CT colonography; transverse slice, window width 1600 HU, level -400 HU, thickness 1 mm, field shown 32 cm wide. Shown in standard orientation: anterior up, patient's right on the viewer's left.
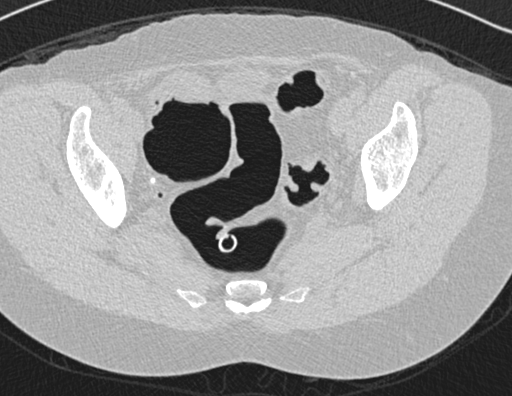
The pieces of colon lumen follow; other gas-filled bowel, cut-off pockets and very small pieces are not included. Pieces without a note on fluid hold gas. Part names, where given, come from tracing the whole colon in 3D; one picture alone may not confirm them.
Pixels: a box is [left, top, right, bottom], an outline [x, y, x, y, ...], a point [x, y].
Position: prone (face down), as the fluid layers on the anterior side.
Level: about 10 cm below the iliac crests. 4 separate pieces of colon lumen.
| Part | Side | Place | Width | Content |
| --- | --- | --- | --- | --- |
| cecum | on the patient's right | [144, 82, 230, 180] | 4.8 cm | about 10% fluid, untagged (20 HU), up to 14 mm deep, fluid at [170, 82, 218, 104] |
| sigmoid colon near the rectum | near the midline | outline [255, 91, 265, 95, 261, 104, 268, 110, 267, 120, 280, 142, 273, 193, 238, 216, 223, 220, 210, 215, 204, 224, 221, 227, 214, 238, 218, 250, 225, 254, 238, 244, 236, 236, 229, 233, 233, 229, 272, 219, 280, 222, 284, 231, 262, 267, 228, 270, 203, 258, 174, 222, 171, 206, 189, 191, 228, 179, 244, 163, 237, 149, 230, 106, 244, 104, 237, 100] | 2.7 cm | a little fluid, not tagged, about 20 HU, up to 8 mm deep, fluid at [237, 91, 265, 103] |
| sigmoid colon | on the patient's left | [277, 71, 322, 110] | 1.7 cm | gas |
| sigmoid colon | on the patient's left | outline [318, 162, 323, 166, 323, 169, 328, 174, 327, 179, 323, 183, 312, 180, 309, 183, 309, 187, 314, 193, 317, 194, 301, 204, 293, 203, 289, 199, 289, 195, 285, 187, 291, 192, 297, 193, 299, 185, 293, 180, 293, 177, 289, 173, 289, 167, 293, 168, 298, 166, 302, 171, 309, 173, 314, 169] | 0.9 cm | gas |
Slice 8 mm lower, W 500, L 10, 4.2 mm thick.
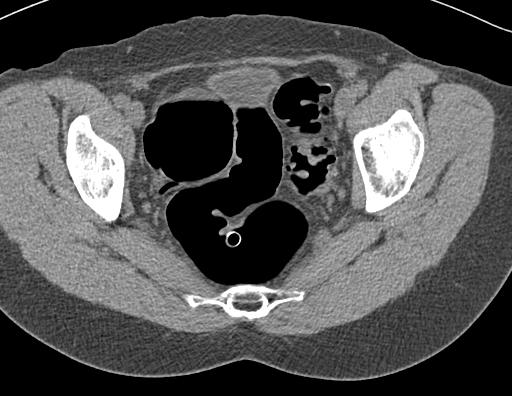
The open lumen of the colon shows in 4 places.
| Part | Side | Place | Width | Content |
| --- | --- | --- | --- | --- |
| cecum | on the patient's right | [145, 92, 231, 179] | 4.9 cm | 10% of it is fluid, not tagged, about 0 HU, up to 8 mm deep, fluid at [169, 92, 220, 104] |
| sigmoid colon near the rectum | near the midline | outline [257, 110, 265, 113, 279, 135, 280, 175, 272, 193, 235, 212, 228, 213, 214, 205, 210, 216, 225, 222, 216, 233, 223, 237, 227, 248, 238, 247, 242, 235, 237, 230, 258, 210, 274, 203, 297, 212, 304, 223, 304, 233, 279, 268, 266, 278, 222, 281, 198, 265, 174, 234, 167, 210, 181, 192, 230, 178, 232, 169, 244, 161, 237, 152, 240, 113] | 3.3 cm | gas |
| sigmoid colon | near the midline | [274, 80, 317, 124] | 1.5 cm | gas |
| sigmoid colon | on the patient's left | outline [293, 149, 297, 154, 304, 157, 305, 161, 311, 167, 317, 167, 319, 164, 322, 164, 328, 157, 333, 157, 334, 159, 325, 164, 324, 174, 321, 177, 321, 179, 310, 189, 302, 188, 297, 182, 297, 180, 306, 181, 310, 177, 311, 173, 306, 167, 296, 167, 298, 161, 293, 158, 295, 155, 292, 150] | 0.8 cm | gas |
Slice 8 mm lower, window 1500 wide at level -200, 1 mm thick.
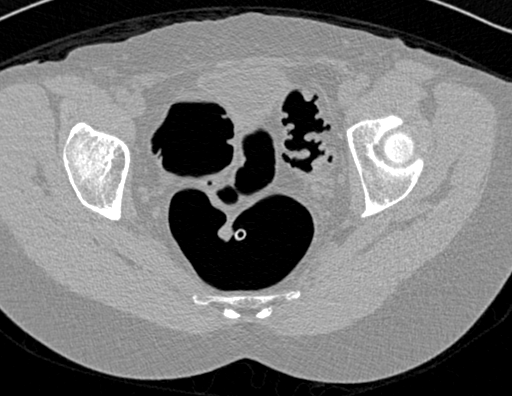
5 separate pieces of colon lumen.
| Part | Side | Place | Width | Content |
| --- | --- | --- | --- | --- |
| cecum | on the patient's right | [152, 91, 233, 176] | 4.1 cm | 5% of it is fluid, not tagged, about -20 HU, up to 8 mm deep, fluid at [176, 91, 215, 102] |
| rectum near the sigmoid colon | across the midline | [169, 189, 313, 289] | 4.1 cm | gas |
| sigmoid colon | near the midline | [218, 187, 237, 202] | 0.9 cm | gas |
| sigmoid colon | near the midline | [235, 131, 274, 193] | 1.9 cm | gas |
| sigmoid colon | on the patient's left | outline [295, 91, 305, 102, 316, 96, 312, 102, 317, 110, 313, 117, 321, 119, 323, 127, 329, 126, 321, 131, 308, 131, 302, 137, 306, 142, 320, 142, 317, 149, 323, 152, 311, 160, 311, 169, 307, 171, 292, 166, 282, 155, 298, 161, 311, 154, 306, 147, 298, 150, 285, 145, 285, 141, 293, 138, 290, 132, 295, 124, 291, 121, 283, 124, 282, 120, 289, 116, 283, 106, 289, 94] | 1.6 cm | gas |